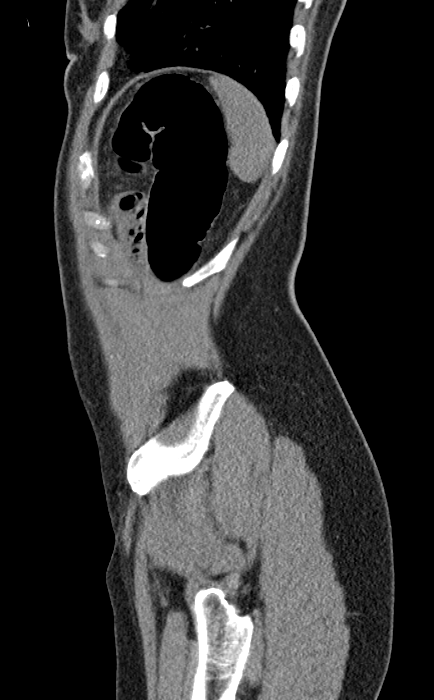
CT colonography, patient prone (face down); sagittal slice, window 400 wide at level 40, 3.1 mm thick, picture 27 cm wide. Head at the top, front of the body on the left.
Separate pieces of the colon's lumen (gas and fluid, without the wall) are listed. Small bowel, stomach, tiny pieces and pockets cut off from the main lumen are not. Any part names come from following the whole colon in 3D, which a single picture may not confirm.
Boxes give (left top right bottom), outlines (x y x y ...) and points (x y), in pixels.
The plane lies 10 cm left of the midline. Colon lumen: one piece.
| Part | Place | Width | Content |
| --- | --- | --- | --- |
| descending colon running into the left colic (splenic) flexure | outline (173 74 203 88 218 111 225 141 225 182 216 213 194 242 198 248 195 258 180 272 166 277 151 263 148 229 144 228 148 226 153 187 161 172 154 160 157 136 167 130 167 125 151 128 145 119 136 119 139 130 149 138 144 159 118 153 114 139 124 113 142 88 154 79) | 4.2 cm | gas-filled, no fluid |